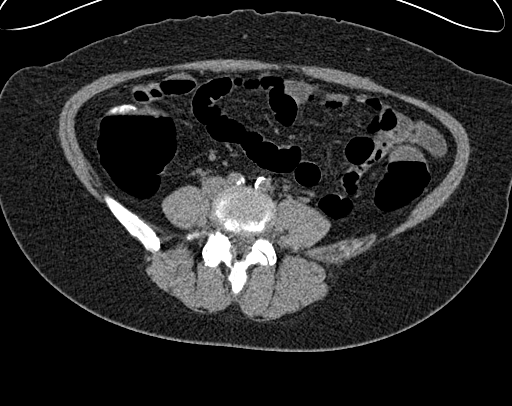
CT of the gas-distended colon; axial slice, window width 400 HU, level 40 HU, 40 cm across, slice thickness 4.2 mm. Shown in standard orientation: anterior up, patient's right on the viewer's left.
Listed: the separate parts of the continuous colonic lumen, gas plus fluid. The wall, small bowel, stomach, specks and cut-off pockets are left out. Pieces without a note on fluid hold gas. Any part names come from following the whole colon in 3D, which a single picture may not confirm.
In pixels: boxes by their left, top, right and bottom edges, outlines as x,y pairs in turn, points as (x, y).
Position: prone (lying on the front), as the fluid layers on the anterior side.
Level: at the iliac crests. 2 separate pieces of colon lumen.
1. Ascending colon, on the patient's right: (l=98, t=105, r=174, b=195); 4.2 cm wide; fluid fills about 10%, up to 10 mm deep, fluid at (l=106, t=105, r=165, b=117).
2. Descending colon near the sigmoid colon, on the patient's left: outline (414,147,422,154,430,170,426,183,418,188,419,192,415,196,399,205,386,207,381,205,377,191,387,175,393,179,395,177,389,170,391,153,395,148,405,150); 2.7 cm wide; about 25% fluid, untagged (30 HU), fluid at outline (414,147,418,149,426,160,426,164,430,170,430,174,428,176,425,169,425,165,421,162,399,162,391,164,389,163,391,153,395,148,405,150,407,148).